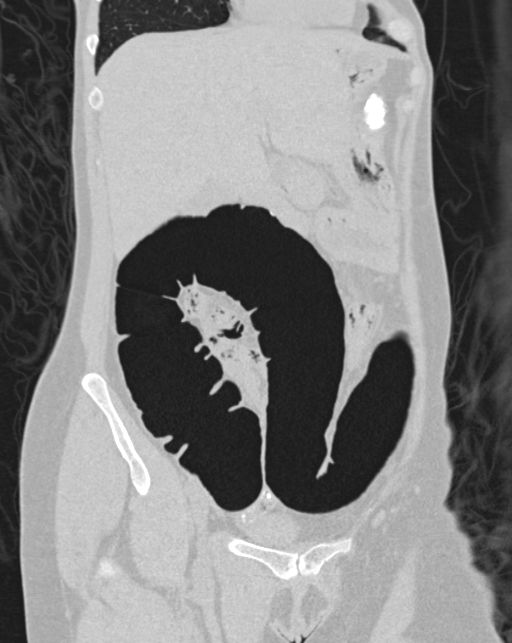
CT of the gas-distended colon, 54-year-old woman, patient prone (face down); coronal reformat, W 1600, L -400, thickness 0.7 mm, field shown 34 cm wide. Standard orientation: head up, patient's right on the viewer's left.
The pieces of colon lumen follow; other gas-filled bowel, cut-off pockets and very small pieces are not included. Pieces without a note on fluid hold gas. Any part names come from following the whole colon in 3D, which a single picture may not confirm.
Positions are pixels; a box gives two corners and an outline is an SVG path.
Colon lumen: 2 pieces.
1. Transverse colon and upper cecum or lowest ascending colon, joined on this picture, across the midline: outline M235 204L263 208L305 239L328 265L340 300L342 369L316 479L335 462L338 419L375 350L401 337L411 352L413 373L399 438L365 489L333 510H296L267 483L271 357L263 354L261 332L251 319L257 307L246 309L225 290L200 283L194 272L191 283L175 280L176 297L161 295L175 301L182 323L197 329L201 341L193 351L206 346L203 359L213 356L220 365L221 377L208 394L227 380L240 396L227 411L244 407L258 419L261 486L247 506L219 505L199 475L180 463L189 444L168 451L173 435L156 437L147 428L126 381L119 344L130 334L119 333L116 321L120 264L169 221L206 218Z; 5.8 cm wide.
2. Left colic (splenic) flexure, on the patient's left: x1=363 y1=96 x2=384 y2=128; 1.4 cm wide; fluid-filled, almost no gas, tagged (970 HU).